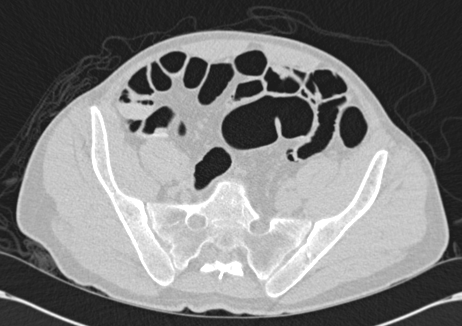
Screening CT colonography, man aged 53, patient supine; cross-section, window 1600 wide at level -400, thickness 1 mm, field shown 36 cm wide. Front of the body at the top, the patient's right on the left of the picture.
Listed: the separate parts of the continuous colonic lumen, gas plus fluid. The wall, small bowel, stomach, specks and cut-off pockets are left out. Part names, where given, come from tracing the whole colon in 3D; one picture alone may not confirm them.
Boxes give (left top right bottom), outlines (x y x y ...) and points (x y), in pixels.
Height: about 7 cm below the top of the iliac crests. The open lumen of the colon shows in 2 places.
Sigmoid colon, on the patient's left, at (222 96 312 148): 3.4 cm wide, no fluid. Sigmoid colon, on the patient's left, at (340 107 366 146): 2.0 cm wide, no fluid.